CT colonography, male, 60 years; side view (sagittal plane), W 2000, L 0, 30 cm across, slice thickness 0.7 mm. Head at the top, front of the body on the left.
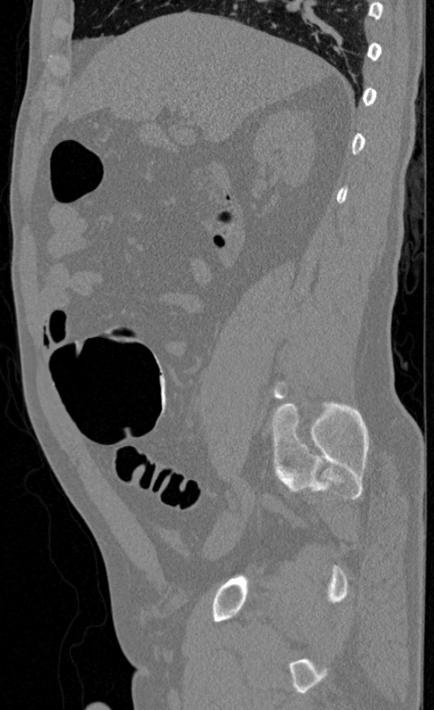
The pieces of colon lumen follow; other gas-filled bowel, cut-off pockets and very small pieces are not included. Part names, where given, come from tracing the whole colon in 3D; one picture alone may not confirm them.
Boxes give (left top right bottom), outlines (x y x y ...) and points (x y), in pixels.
The fluid lies against the back wall of the bowel, so the patient is supine.
The plane lies 5 cm right of the midline. The open lumen of the colon shows in 5 places.
1. Colon: (49 337 165 444); 6.1 cm wide; a little fluid, tagged bright, near 690 HU, up to 5 mm deep, fluid at (159 374 165 411).
2. Colon: (51 140 102 202); 3.4 cm wide; gas-filled, no fluid.
3. Colon: outline (129 446 133 447 138 454 144 455 146 461 151 465 154 465 147 487 143 487 140 484 146 470 146 464 143 462 138 464 132 470 130 479 125 480 118 475 116 469 117 452 120 448); 1.6 cm wide; gas-filled, no fluid.
4. Colon: (153 470 170 491); 0.5 cm wide; no fluid.
5. Colon: outline (174 473 180 474 182 477 178 484 178 489 181 493 185 491 187 482 189 480 194 481 199 490 199 493 194 502 185 506 184 508 181 508 179 503 175 505 166 503 162 500 161 497 162 493 169 484 172 474); 1.2 cm wide; gas only.